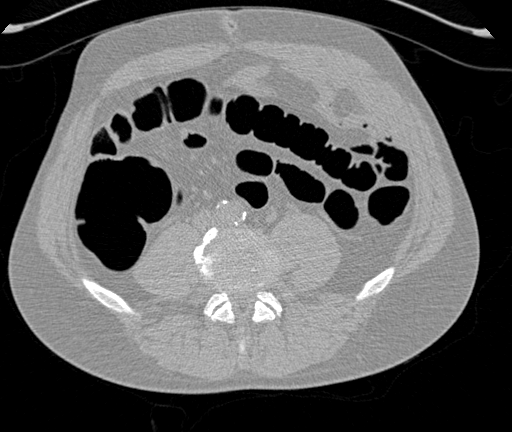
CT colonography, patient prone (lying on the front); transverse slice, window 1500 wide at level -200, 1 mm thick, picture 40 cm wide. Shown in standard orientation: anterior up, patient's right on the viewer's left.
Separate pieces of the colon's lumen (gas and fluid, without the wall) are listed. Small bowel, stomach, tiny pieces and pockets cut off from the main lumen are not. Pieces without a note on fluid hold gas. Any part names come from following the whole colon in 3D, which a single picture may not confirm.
Positions are pixels; a box gives two corners and an outline is an SVG path.
The slice lies at the iliac crests. Colon lumen: 7 pieces.
1. Ascending colon, on the patient's right: x1=76 y1=157 x2=171 y2=270; 5.0 cm wide.
2. Sigmoid colon, on the patient's right: x1=133 y1=93 x2=161 y2=130; 2.1 cm wide.
3. Sigmoid colon, on the patient's right: x1=154 y1=87 x2=167 y2=103; 0.4 cm wide.
4. Sigmoid colon, on the patient's right: x1=168 y1=79 x2=204 y2=121; 2.6 cm wide.
5. Sigmoid colon, near the midline: x1=211 y1=99 x2=221 y2=112; 0.7 cm wide.
6. Sigmoid colon, on the patient's left: outline M241 96L252 97L258 103V111L264 106H276L284 118L290 114L298 119L300 126L305 123L322 129L327 135L323 146L330 145L331 151L341 149L349 153L347 169L354 165L357 169L366 162L375 175L373 184L364 190L350 187L340 177L330 175L315 159L303 158L288 146L260 139L252 128L238 133L226 120V111L228 103Z; 2.5 cm wide.
7. Descending colon near the sigmoid colon, on the patient's left: x1=369 y1=186 x2=408 y2=224; 2.6 cm wide.